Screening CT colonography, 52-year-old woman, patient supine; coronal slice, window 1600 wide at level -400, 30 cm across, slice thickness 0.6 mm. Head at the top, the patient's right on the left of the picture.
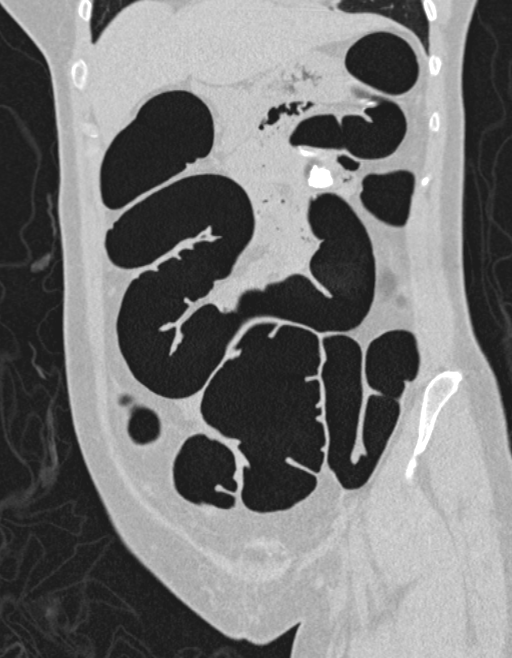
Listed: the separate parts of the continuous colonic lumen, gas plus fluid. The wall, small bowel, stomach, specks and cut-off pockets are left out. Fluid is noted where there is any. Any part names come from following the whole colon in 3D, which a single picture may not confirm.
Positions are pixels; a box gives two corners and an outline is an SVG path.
The open lumen of the colon shows in 9 places.
1. Colonic loop, on the patient's right: outline M169 91H186L206 106L212 121L209 151L186 161L182 170L121 207H108L101 189V169L107 150L146 102Z; 4.2 cm wide.
2. Colonic loop, across the midline: outline M199 175L237 184L249 201L253 226L227 275L214 279L202 297H184L183 312L157 329L174 328L169 356L184 338V322L206 304L222 314L236 313L247 292H264L296 274L325 298L333 297L310 265L324 239L313 231L309 210L323 194L345 202L364 228L373 258V293L359 323L341 331H318L273 314L247 317L201 387L170 398L152 391L130 369L117 329L122 302L140 274L158 272L161 263L180 261L182 250L222 236L212 234L208 224L137 267L115 264L106 239L137 203Z; 3.5 cm wide.
3. Colonic loop, on the patient's right: x1=129 y1=408 x2=158 y2=443; 1.7 cm wide.
4. Colonic loop, on the patient's right: x1=174 y1=435 x2=236 y2=508; 2.9 cm wide.
5. Colonic loop, near the midline: x1=201 y1=324 x2=324 y2=511; 5.4 cm wide.
6. Colonic loop, on the patient's left: outline M374 98L395 104L405 121L403 136L388 155L361 157L345 146L336 148L292 144L290 141L299 124L314 116L331 115L339 126L345 116H359L372 123V117L364 111L375 107L371 103Z; 2.1 cm wide; a trace of fluid.
7. Colonic loop, on the patient's left: outline M394 330H403L413 337L417 369L413 379L402 381L403 388L393 399L398 404V414L373 469L363 484L346 488L328 462L330 431L322 377L327 361L324 339L345 336L355 341L360 351L361 396L349 453L354 466L361 456L367 455L363 431L370 396L384 395L369 384L367 352L372 341Z; 2.9 cm wide.
8. Colonic loop, on the patient's left: x1=346 y1=33 x2=417 y2=93; 3.2 cm wide.
9. Colonic loop, on the patient's left: x1=361 y1=171 x2=413 y2=224; 2.5 cm wide.